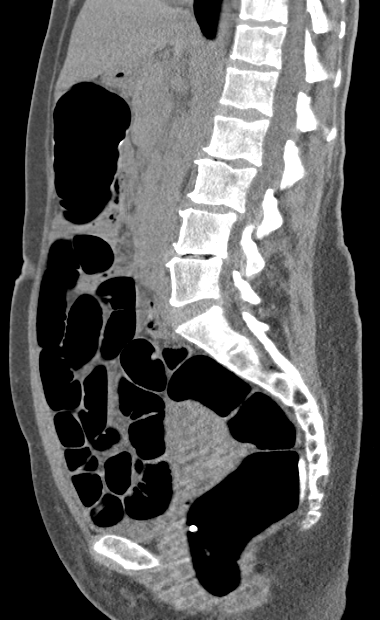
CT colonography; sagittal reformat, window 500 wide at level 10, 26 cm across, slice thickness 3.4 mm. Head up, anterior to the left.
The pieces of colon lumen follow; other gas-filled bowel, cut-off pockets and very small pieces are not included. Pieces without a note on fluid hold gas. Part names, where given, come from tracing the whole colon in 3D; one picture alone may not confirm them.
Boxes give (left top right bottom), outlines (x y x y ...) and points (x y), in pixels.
Patient supine (face up): fluid settles along the posterior wall.
The plane lies in the midline. 6 separate pieces of colon lumen.
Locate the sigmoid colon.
Outline (137 339 143 340 152 347 148 356 150 363 160 361 164 378 164 385 161 390 152 389 135 382 122 364 121 354 128 345), 1.9 cm wide; (164 350 185 366), 0.8 cm wide; outline (195 357 212 360 248 387 225 414 196 398 175 399 170 396 170 381 174 374), 2.8 cm wide; (230 393 293 447), 2.9 cm wide.
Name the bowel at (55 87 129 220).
Transverse colon, 4.6 cm wide.
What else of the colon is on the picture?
Rectum, outline (270 453 294 453 297 459 302 456 313 482 302 499 296 497 291 510 244 540 233 560 235 585 225 593 214 593 199 576 191 537 199 545 201 556 210 558 213 549 200 536 201 526 189 522 191 512 201 498 235 473 250 456), 4.4 cm wide, about 5% fluid, contrast-tagged, about 300 HU, up to 12 mm deep, fluid at (296 456 313 499).